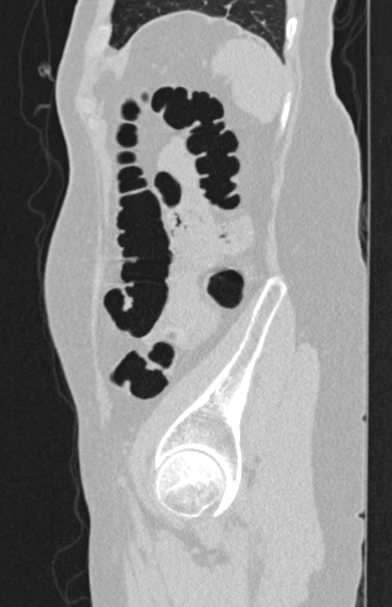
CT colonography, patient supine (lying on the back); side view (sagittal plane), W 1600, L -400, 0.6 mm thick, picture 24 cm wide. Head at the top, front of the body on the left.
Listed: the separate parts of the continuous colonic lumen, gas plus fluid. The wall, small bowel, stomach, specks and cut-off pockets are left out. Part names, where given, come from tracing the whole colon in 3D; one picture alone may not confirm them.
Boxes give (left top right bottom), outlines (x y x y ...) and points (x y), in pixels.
The plane lies 8 cm left of the midline. 9 separate pieces of colon lumen.
1. Transverse colon: outline (144 191 152 193 158 202 170 260 163 280 166 296 158 317 144 335 134 336 129 329 117 326 104 301 108 292 118 289 123 296 121 310 133 306 134 298 126 287 133 287 135 282 124 281 121 274 125 263 133 264 139 257 123 254 125 248 118 238 125 229 118 226 118 216 124 208 120 203 122 197); 2.5 cm wide; filled with gas.
2. Sigmoid colon: outline (133 351 145 362 144 368 146 370 159 370 166 380 166 384 155 395 148 397 136 396 131 391 130 379 124 379 119 384 112 378 115 370 128 353); 1.7 cm wide; no fluid.
3. Transverse colon near the splenic flexure: (117 124 136 146); 1.1 cm wide; filled with gas.
4. Transverse colon: (118 166 145 191); 1.1 cm wide; gas-filled, no fluid.
5. Transverse colon near the splenic flexure: (119 152 134 163); 0.7 cm wide; filled with gas.
6. Splenic flexure: (123 101 138 119); 0.9 cm wide; gas only.
7. Sigmoid colon near the descending colon: (149 343 172 367); 1.2 cm wide; gas only.
8. Descending colon running into the splenic flexure: outline (165 87 183 88 188 100 193 98 193 92 205 92 209 99 213 97 221 105 222 116 211 122 215 125 221 122 223 127 218 133 231 132 237 142 235 149 226 154 238 163 237 171 229 177 234 187 224 196 238 196 233 208 212 203 205 195 205 188 200 186 201 179 209 174 200 173 196 161 207 152 192 153 187 145 191 131 202 123 200 120 176 128 164 118 165 104 158 110 152 107 154 93); 1.9 cm wide; filled with gas.
9. Junction of the sigmoid and descending colon: (208 270 242 306); 1.9 cm wide; no fluid.